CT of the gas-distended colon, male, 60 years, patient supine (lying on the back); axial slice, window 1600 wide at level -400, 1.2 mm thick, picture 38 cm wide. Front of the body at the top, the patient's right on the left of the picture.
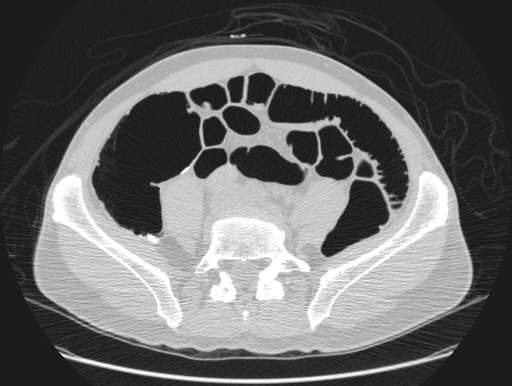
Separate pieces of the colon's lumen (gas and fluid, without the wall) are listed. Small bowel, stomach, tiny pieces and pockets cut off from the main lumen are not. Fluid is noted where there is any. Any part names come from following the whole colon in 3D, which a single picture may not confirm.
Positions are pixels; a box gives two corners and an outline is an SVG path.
The slice lies about 3 cm below the top of the iliac crests. Colon lumen: 3 pieces.
1. Cecum near the ascending colon, on the patient's right: outline M172 92L183 93L186 112L199 117L201 147L177 174L149 182L158 188L161 220V228L153 233L159 239L150 241L142 237L144 231L135 233L134 228L121 225L109 212L96 192L93 174L100 165V153L123 117L145 98Z; 5.6 cm wide; under 5% fluid, contrast-tagged, about 430 HU, up to 7 mm deep, fluid at x1=142 y1=233 x2=159 y2=241.
2. Sigmoid-descending junction, on the patient's left: outline M355 180L371 182L378 188L388 214L387 219L377 226L376 232L327 256L322 252V246L348 205L351 185Z; 2.8 cm wide.
3. Sigmoid-descending junction, on the patient's left: x1=357 y1=161 x2=372 y2=176; 0.9 cm wide.